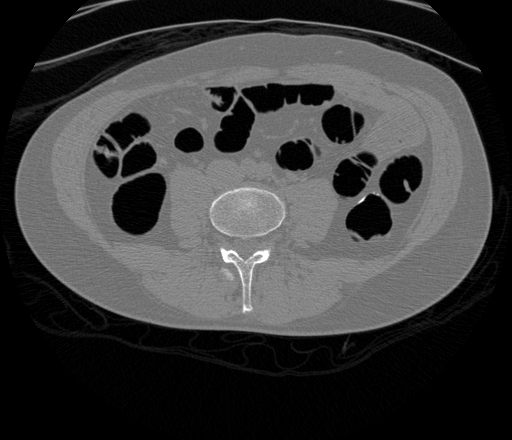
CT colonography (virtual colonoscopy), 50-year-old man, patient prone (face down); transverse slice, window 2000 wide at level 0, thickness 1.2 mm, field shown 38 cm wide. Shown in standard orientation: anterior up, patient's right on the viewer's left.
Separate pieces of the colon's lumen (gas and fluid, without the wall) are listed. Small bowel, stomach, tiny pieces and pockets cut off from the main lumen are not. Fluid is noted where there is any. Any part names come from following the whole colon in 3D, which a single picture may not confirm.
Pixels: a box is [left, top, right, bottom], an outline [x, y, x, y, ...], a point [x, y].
Height: about 1 cm above the iliac crests. 2 separate pieces of colon lumen.
| Part | Side | Place | Width | Content |
| --- | --- | --- | --- | --- |
| cecum | on the patient's right | [112, 174, 165, 233] | 3.4 cm | gas |
| descending colon | on the patient's left | [346, 194, 391, 239] | 2.6 cm | gas-filled; some tagged residue lies along the wall |